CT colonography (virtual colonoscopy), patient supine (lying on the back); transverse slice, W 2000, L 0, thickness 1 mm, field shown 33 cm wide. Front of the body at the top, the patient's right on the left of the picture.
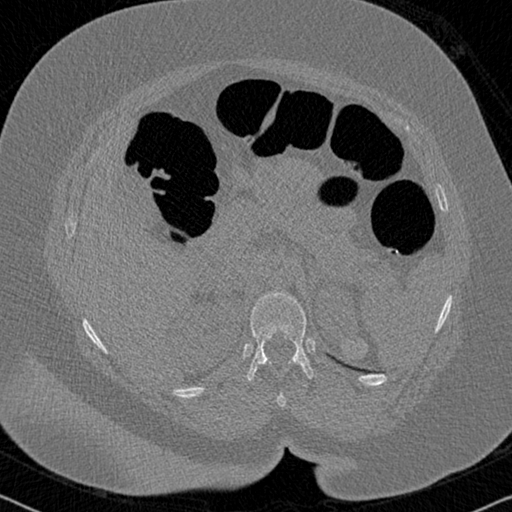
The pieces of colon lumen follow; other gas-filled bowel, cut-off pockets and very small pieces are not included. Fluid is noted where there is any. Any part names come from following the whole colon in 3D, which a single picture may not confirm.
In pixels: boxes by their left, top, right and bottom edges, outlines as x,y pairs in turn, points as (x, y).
Height: about 11 cm above the top of the iliac crests. Colon lumen: 6 pieces.
1. Colonic loop, on the patient's right: outline (151,113,166,113,192,123,210,144,215,157,212,172,218,186,214,193,202,198,211,201,214,209,208,227,198,235,191,236,169,223,155,200,154,193,162,196,166,190,152,187,151,182,155,177,167,181,171,175,163,167,153,167,146,177,138,170,137,160,126,163,127,149,140,121); 3.4 cm wide.
2. Colonic loop, near the midline: (l=217, t=80, r=280, b=136); 3.1 cm wide.
3. Colonic loop, near the midline: outline (286,91,289,94,297,91,313,92,332,104,323,141,316,147,306,149,288,143,281,152,258,155,252,145,274,122); 3.4 cm wide.
4. Colonic loop, on the patient's left: (l=320, t=177, r=356, b=204); 1.6 cm wide.
5. Colonic loop, on the patient's left: (l=331, t=105, r=403, b=179); 3.2 cm wide.
6. Colonic loop, on the patient's left: (l=371, t=180, r=433, b=254); 3.9 cm wide.